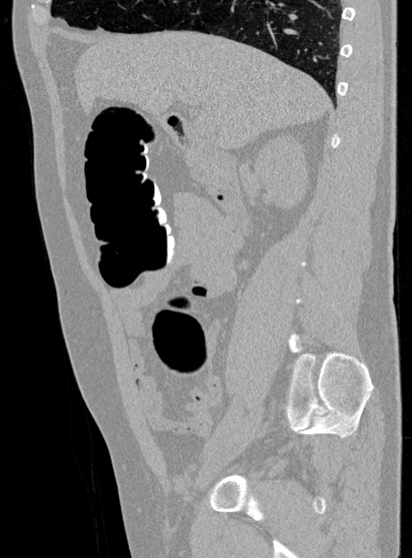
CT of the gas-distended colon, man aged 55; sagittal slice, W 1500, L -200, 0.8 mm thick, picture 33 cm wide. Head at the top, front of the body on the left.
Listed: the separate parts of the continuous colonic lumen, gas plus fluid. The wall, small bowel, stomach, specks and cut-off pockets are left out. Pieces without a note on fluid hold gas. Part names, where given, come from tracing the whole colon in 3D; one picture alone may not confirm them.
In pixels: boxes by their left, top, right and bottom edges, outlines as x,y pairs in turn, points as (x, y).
Patient supine (face up): fluid settles along the posterior wall.
The plane lies 5 cm right of the midline. Colon lumen: 3 pieces.
1. Loop of colon: (l=85, t=107, r=173, b=286); 5.1 cm wide; fluid fills about 5%, tagged bright, near 700 HU, fluid at outline (154,186,157,186,160,196,159,204,155,207,161,208,164,211,166,216,165,223,170,228,170,235,173,240,173,255,167,266,164,266,166,264,167,254,166,231,163,226,159,225,156,217,157,211,155,209,151,209,151,207,154,205,154,201,152,199,154,194).
2. Loop of colon: (l=153, t=310, r=205, b=371); 4.0 cm wide.
3. Loop of colon: (l=170, t=298, r=186, b=306); 0.7 cm wide.